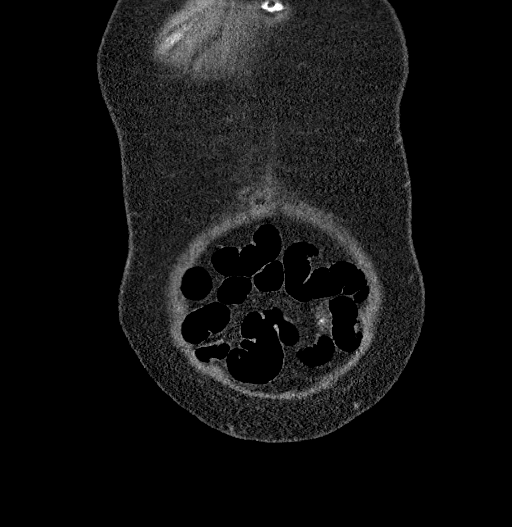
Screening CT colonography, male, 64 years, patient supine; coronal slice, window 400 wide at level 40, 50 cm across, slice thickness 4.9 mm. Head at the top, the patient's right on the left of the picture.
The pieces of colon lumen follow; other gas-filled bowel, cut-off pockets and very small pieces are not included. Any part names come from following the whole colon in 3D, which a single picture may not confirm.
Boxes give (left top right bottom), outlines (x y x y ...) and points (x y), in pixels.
2 separate pieces of colon lumen.
1. Colonic loop, on the patient's right: (184 269 209 297); 2.3 cm wide; no fluid.
2. Colonic loop, near the midline: outline (274 312 282 324 290 326 292 333 287 341 281 336 279 323 275 321 271 325 281 352 280 367 276 374 262 382 245 380 233 374 229 365 231 352 235 352 236 360 240 361 243 357 242 350 247 353 250 351 242 342 250 342 253 345 258 342 256 336 244 336 245 320 250 314 257 314 264 321 267 319 266 313); 3.4 cm wide; gas only.